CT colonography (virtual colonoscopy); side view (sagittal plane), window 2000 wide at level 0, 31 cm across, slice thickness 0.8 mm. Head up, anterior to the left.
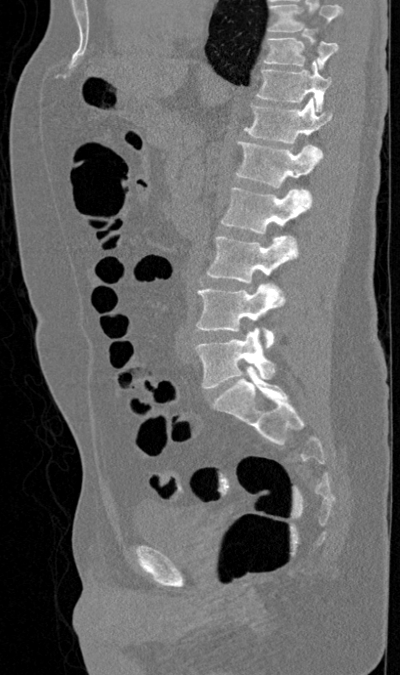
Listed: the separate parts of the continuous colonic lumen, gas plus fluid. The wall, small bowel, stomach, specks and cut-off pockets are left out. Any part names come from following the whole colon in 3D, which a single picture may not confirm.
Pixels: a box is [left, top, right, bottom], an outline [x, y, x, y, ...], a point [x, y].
The fluid lies against the posterior wall of the bowel, so the patient is supine (face up).
The plane lies 1 cm right of the midline. Colon lumen: 6 pieces.
1. Colonic loop: [71, 143, 127, 216]; 3.8 cm wide; filled with gas.
2. Colonic loop: [137, 416, 166, 455]; 2.2 cm wide; gas only.
3. Colonic loop: outline [153, 476, 157, 478, 157, 485, 159, 488, 164, 487, 173, 478, 173, 487, 175, 488, 168, 497, 162, 497, 158, 493, 158, 491, 151, 485, 150, 479]; 0.8 cm wide; gas only.
4. Colonic loop: [190, 468, 228, 501]; 2.5 cm wide; 25% of it is fluid, contrast-tagged, about 440 HU, up to 11 mm deep, fluid at [215, 470, 228, 496].
5. Colonic loop: [219, 514, 288, 582]; 4.4 cm wide; gas-filled; some tagged residue lies along the wall.
6. Colonic loop: outline [249, 457, 272, 460, 281, 466, 289, 480, 295, 483, 302, 497, 303, 508, 300, 515, 283, 516, 256, 509, 260, 497, 268, 496, 271, 491, 262, 489, 252, 493, 240, 482, 237, 467, 242, 460]; 2.6 cm wide; 15% of it is fluid, tagged bright, near 430 HU, up to 12 mm deep, fluid at [289, 481, 303, 515].